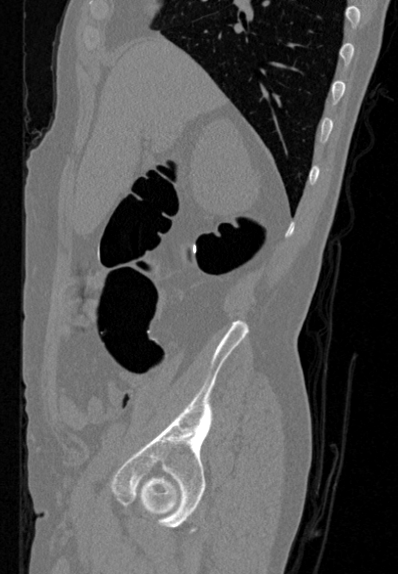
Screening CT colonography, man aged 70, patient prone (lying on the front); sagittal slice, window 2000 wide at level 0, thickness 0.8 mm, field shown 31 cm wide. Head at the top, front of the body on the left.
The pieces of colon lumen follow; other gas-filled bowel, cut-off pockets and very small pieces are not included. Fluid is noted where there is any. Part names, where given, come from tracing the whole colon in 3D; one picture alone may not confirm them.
In pixels: boxes by their left, top, right and bottom edges, outlines as x,y pairs in turn, points as (x, y).
The plane lies 7 cm right of the midline. The open lumen of the colon shows in 4 places.
Cecum at (l=98, t=267, r=163, b=372): 4.2 cm wide. Transverse colon near the hepatic flexure at outline (151,170,169,182,175,191,176,212,172,215,160,213,170,220,170,226,164,232,156,232,159,241,152,249,146,249,142,255,128,261,106,266,100,253,105,229,129,194,137,201,143,200,132,187,139,178,148,179): 3.8 cm wide. Transverse colon running into the hepatic flexure at (l=157, t=163, r=175, b=180): 0.6 cm wide. Ascending colon at (l=196, t=218, r=264, b=274): 2.9 cm wide, gas, with bright residue at its wall.